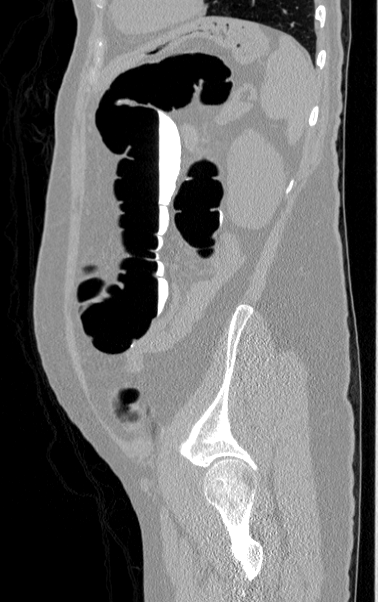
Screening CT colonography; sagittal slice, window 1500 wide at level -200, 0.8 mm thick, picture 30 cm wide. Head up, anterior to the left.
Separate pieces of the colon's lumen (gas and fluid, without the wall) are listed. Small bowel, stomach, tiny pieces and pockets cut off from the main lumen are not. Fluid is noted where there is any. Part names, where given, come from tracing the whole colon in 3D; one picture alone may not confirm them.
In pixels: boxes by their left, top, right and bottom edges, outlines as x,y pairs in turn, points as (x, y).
Position: supine, as the fluid layers on the posterior side.
The plane lies 9 cm left of the midline. 4 separate pieces of colon lumen.
Loop of colon at (l=78, t=278, r=102, b=301): 1.4 cm wide. Loop of colon at outline (195,53,215,56,229,70,224,82,231,86,222,102,201,100,202,78,192,84,187,103,168,111,128,97,113,102,168,117,180,153,162,244,147,250,157,257,142,258,163,265,166,298,140,337,120,352,106,352,85,332,81,315,110,298,111,286,125,287,118,280,127,271,121,264,135,256,124,245,124,202,114,184,122,178,119,162,135,159,127,155,130,144,120,154,111,151,96,112,121,74): 4.2 cm wide, about 15% fluid, tagged (1630 HU), up to 21 mm deep, fluid at (l=154, t=111, r=180, b=248) and (l=153, t=260, r=167, b=312). Loop of colon at (l=121, t=389, r=137, b=404): 1.0 cm wide. Loop of colon at (l=174, t=161, r=222, b=256): 2.8 cm wide, gas-filled; some tagged residue lies along the wall.